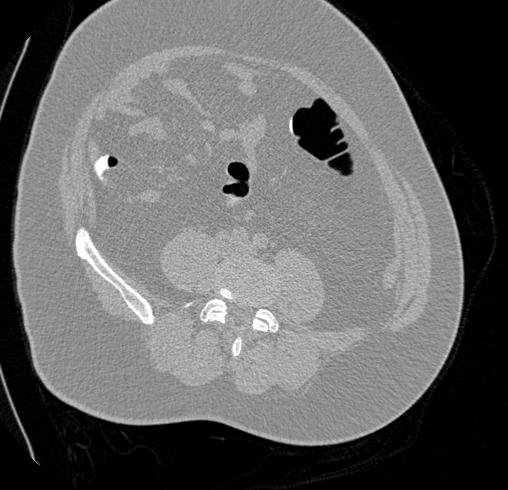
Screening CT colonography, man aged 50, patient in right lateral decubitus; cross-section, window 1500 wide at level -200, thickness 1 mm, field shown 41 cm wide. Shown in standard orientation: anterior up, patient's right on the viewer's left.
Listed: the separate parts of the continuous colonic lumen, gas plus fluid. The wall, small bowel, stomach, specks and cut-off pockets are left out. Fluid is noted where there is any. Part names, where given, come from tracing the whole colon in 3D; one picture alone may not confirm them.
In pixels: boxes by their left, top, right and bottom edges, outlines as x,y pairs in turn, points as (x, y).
The slice lies about 1 cm below the iliac crests. Colon lumen: 2 pieces.
| Part | Side | Place | Width | Content |
| --- | --- | --- | --- | --- |
| junction of the sigmoid and descending colon | on the patient's left | outline (317,99,323,100,335,114,334,122,337,124,333,125,329,131,331,133,339,129,342,133,342,137,335,143,346,144,344,149,324,159,318,158,302,147,298,143,301,137,294,133,293,129,293,117,296,112,301,108,310,108) | 2.8 cm | gas-filled; some tagged residue lies along the wall |
| junction of the sigmoid and descending colon | on the patient's left | outline (345,153,349,155,348,156,351,162,351,166,349,168,350,173,348,174,342,174,340,170,330,166,328,163,329,161) | 1.3 cm | gas |
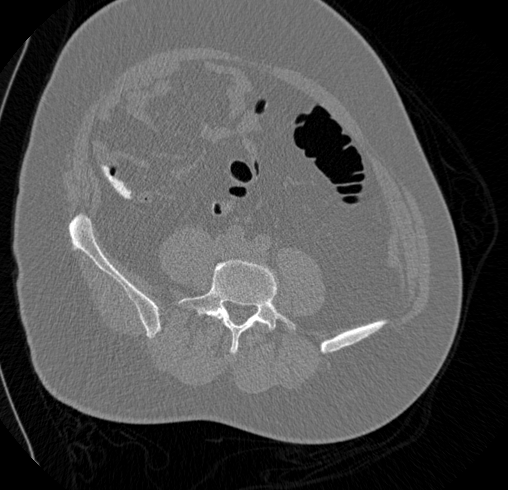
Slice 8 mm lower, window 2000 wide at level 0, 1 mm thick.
The open lumen of the colon shows in 4 places.
| Part | Side | Place | Width |
| --- | --- | --- | --- |
| sigmoid colon | near the midline | (l=256, t=101, r=264, b=112) | 0.6 cm |
| junction of the sigmoid and descending colon | on the patient's left | outline (316,106,323,108,329,118,341,128,340,133,349,137,350,141,342,149,352,146,360,156,362,169,352,174,363,174,361,180,332,182,315,163,316,157,307,156,305,149,296,144,295,129,305,123,304,120,297,123,297,117,310,114) | 3.3 cm |
| junction of the sigmoid and descending colon | on the patient's left | (l=337, t=184, r=361, b=193) | 0.6 cm |
| junction of the sigmoid and descending colon | on the patient's left | (l=343, t=196, r=357, b=202) | 0.6 cm |
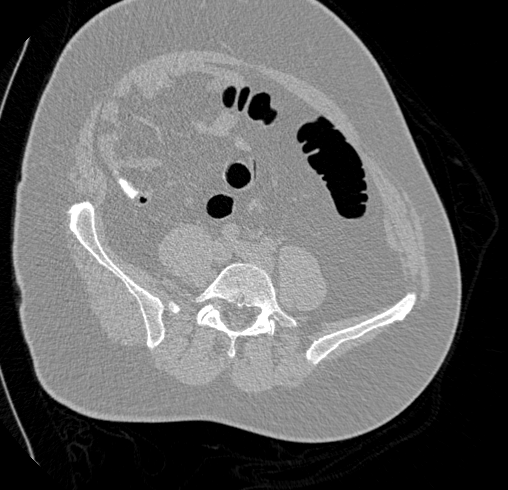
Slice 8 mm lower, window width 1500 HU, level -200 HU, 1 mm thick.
Colon lumen: 4 pieces.
| Part | Side | Place | Width |
| --- | --- | --- | --- |
| sigmoid colon | near the midline | (l=223, t=87, r=235, b=106) | 0.9 cm |
| sigmoid colon | near the midline | (l=238, t=87, r=249, b=110) | 0.6 cm |
| sigmoid colon | near the midline | outline (260,93,265,93,269,96,269,107,276,113,273,119,266,124,261,118,254,119,248,113,249,105,252,98) | 1.7 cm |
| junction of the sigmoid and descending colon | on the patient's left | outline (319,117,326,119,344,137,360,160,366,187,359,192,367,196,359,203,365,206,360,216,346,217,339,213,327,181,322,178,324,174,318,173,308,161,308,157,320,149,316,147,304,152,303,146,307,141,300,142,297,138,303,125,313,123) | 3.2 cm |